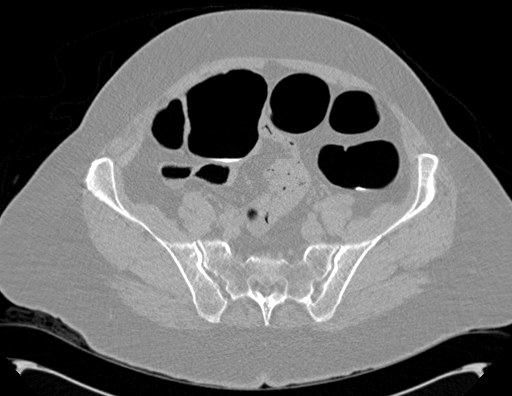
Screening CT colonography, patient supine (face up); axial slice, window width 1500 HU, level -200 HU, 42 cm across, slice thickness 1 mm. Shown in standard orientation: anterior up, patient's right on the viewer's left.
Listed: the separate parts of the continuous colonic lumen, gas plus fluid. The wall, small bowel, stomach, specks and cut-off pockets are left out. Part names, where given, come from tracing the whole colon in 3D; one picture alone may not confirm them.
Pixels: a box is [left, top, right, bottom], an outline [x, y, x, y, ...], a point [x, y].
Height: about 5 cm below the top of the iliac crests. 5 separate pieces of colon lumen.
1. Cecum near the ascending colon, on the patient's right: [152, 100, 183, 148]; 2.4 cm wide; filled with gas.
2. Cecum, on the patient's right: [187, 70, 266, 157]; 5.7 cm wide; gas-filled; some tagged residue lies along the wall.
3. Sigmoid colon, on the patient's left: [270, 74, 329, 132]; 4.6 cm wide; gas only.
4. Sigmoid colon near the descending colon, on the patient's left: [318, 141, 397, 187]; 3.7 cm wide; gas-filled; some tagged residue lies along the wall.
5. Sigmoid colon, on the patient's left: [329, 91, 378, 133]; 3.4 cm wide; gas-filled, no fluid.
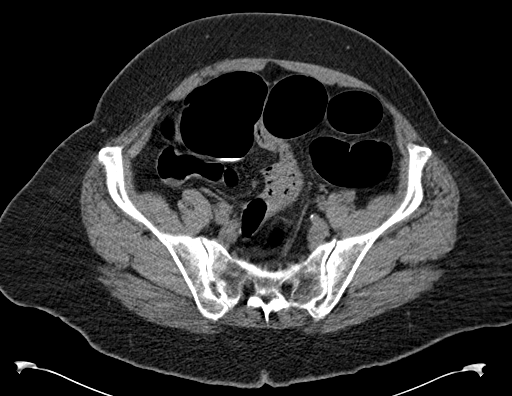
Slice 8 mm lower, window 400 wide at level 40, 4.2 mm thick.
The open lumen of the colon shows in 4 places.
1. Cecum, on the patient's right: [181, 73, 266, 156]; 5.3 cm wide; gas, with bright residue at its wall.
2. Sigmoid colon, on the patient's left: [264, 77, 326, 136]; 4.5 cm wide; filled with gas.
3. Sigmoid colon near the descending colon, on the patient's left: [311, 138, 389, 185]; 3.2 cm wide; gas-filled, no fluid.
4. Sigmoid colon, on the patient's left: [328, 92, 381, 132]; 3.3 cm wide; gas only.
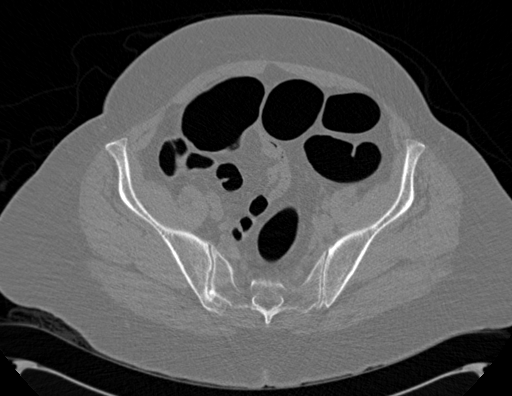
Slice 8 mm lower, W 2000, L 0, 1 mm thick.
Colon lumen: 5 pieces.
1. Cecum, on the patient's right: [182, 77, 263, 150]; 4.7 cm wide; gas only.
2. Rectosigmoid region, near the midline: [258, 209, 297, 259]; 2.6 cm wide; gas-filled, no fluid.
3. Sigmoid colon, on the patient's left: [262, 80, 322, 139]; 4.2 cm wide; no fluid.
4. Sigmoid colon near the descending colon, on the patient's left: [304, 135, 380, 181]; 3.1 cm wide; gas-filled, no fluid.
5. Sigmoid colon, on the patient's left: [322, 93, 379, 132]; 3.2 cm wide; no fluid.